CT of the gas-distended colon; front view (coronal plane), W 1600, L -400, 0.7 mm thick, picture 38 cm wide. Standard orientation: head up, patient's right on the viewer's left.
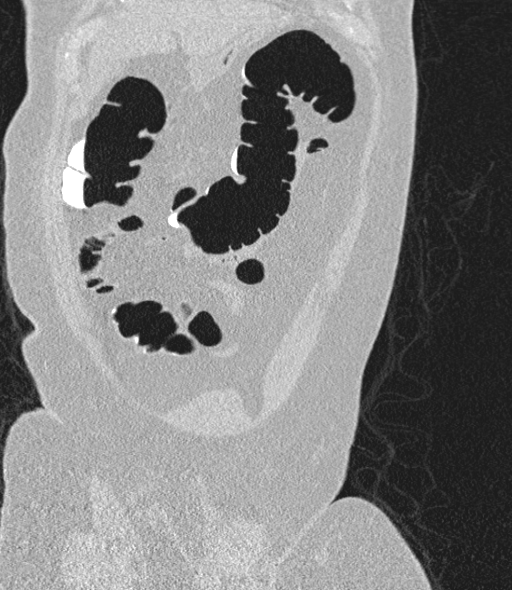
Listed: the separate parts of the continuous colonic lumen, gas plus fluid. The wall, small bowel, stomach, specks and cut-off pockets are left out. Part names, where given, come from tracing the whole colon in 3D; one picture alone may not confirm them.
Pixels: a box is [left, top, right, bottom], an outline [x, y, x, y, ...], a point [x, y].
Position: in right lateral decubitus (on the right side), as the fluid layers on the right side.
The open lumen of the colon shows in 4 places.
1. Hepatic flexure running into the ascending colon, on the patient's right: outline [127, 77, 146, 80, 157, 88, 163, 99, 165, 121, 155, 133, 144, 127, 137, 134, 139, 138, 153, 140, 152, 147, 142, 158, 128, 162, 131, 167, 139, 166, 134, 178, 114, 184, 116, 188, 132, 188, 124, 204, 103, 200, 87, 206, 82, 199, 84, 206, 72, 205, 63, 197, 64, 170, 67, 167, 85, 177, 87, 171, 70, 165, 69, 155, 80, 141, 86, 141, 87, 128, 104, 105, 121, 105, 107, 97, 114, 85]; 3.9 cm wide; 15% of it is fluid, tagged bright, near 1240 HU, up to 21 mm deep, fluid at [68, 140, 85, 170] and [62, 167, 89, 206].
2. Cecum near the ascending colon, on the patient's right: outline [143, 301, 159, 303, 159, 312, 171, 315, 177, 327, 174, 333, 182, 334, 190, 340, 193, 347, 190, 352, 181, 354, 169, 351, 162, 345, 157, 350, 150, 351, 147, 350, 150, 347, 148, 344, 139, 344, 137, 333, 128, 337, 123, 336, 114, 317, 117, 307, 128, 302, 137, 304]; 2.6 cm wide; gas-filled, no fluid.
3. Transverse colon, across the midline: outline [294, 30, 315, 33, 348, 67, 353, 107, 333, 122, 328, 115, 335, 106, 321, 113, 313, 107, 317, 95, 306, 101, 303, 91, 294, 95, 284, 83, 287, 94, 276, 95, 287, 99, 284, 108, 293, 122, 286, 128, 297, 132, 294, 149, 287, 151, 295, 160, 293, 178, 281, 179, 289, 183, 286, 210, 275, 214, 277, 223, 268, 232, 258, 227, 254, 242, 206, 252, 184, 223, 172, 226, 169, 217, 224, 177, 246, 181, 232, 168, 239, 146, 253, 146, 241, 139, 241, 126, 257, 122, 242, 114, 248, 98, 242, 88, 253, 86, 245, 66, 255, 52]; 4.5 cm wide; under 5% fluid, tagged (1470 HU), up to 9 mm deep, fluid at [232, 151, 237, 169] and [169, 212, 180, 226].
4. Transverse colon, on the patient's right: outline [184, 188, 193, 189, 195, 191, 195, 194, 189, 200, 185, 201, 173, 209, 172, 206, 176, 194]; 1.0 cm wide; filled with gas.